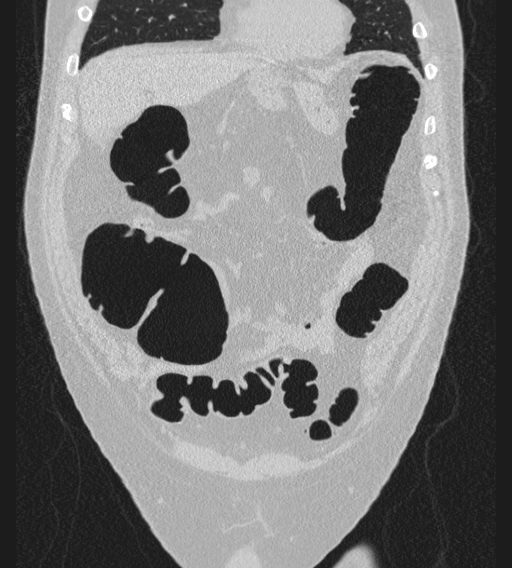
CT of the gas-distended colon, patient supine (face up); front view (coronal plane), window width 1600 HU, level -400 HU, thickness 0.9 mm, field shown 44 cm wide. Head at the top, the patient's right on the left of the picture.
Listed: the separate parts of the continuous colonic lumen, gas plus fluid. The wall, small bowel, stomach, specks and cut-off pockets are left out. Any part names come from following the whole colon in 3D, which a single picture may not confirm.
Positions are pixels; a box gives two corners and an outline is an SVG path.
10 separate pieces of colon lumen.
1. Loop of colon, on the patient's right: x1=82 y1=223 x2=227 y2=364; 6.5 cm wide; no fluid.
2. Loop of colon, on the patient's right: x1=110 y1=105 x2=188 y2=217; 4.1 cm wide; no fluid.
3. Loop of colon, on the patient's right: outline M248 372L258 376L270 395L246 414L239 411L235 415H226L215 411L211 399L206 403V413L201 414L193 410L190 400L184 395L178 399L181 406L178 410L182 412L179 420L169 421L152 411V406L165 396L157 387V380L162 375L174 373L185 376L187 385L193 382L195 376H207L211 379L213 389L227 380L240 396V388L245 391L248 388L245 379Z; 2.2 cm wide; filled with gas.
4. Loop of colon, near the midline: x1=256 y1=369 x2=273 y2=384; 0.4 cm wide; filled with gas.
5. Loop of colon, near the midline: x1=270 y1=359 x2=279 y2=376; 0.7 cm wide; no fluid.
6. Loop of colon, on the patient's left: x1=282 y1=359 x2=317 y2=417; 2.2 cm wide; gas-filled, no fluid.
7. Loop of colon, on the patient's left: outline M372 66L406 68L416 81L419 94L413 98L415 110L384 176L378 199L380 208L373 222L353 238L332 239L315 226L316 215L309 213L308 202L330 186L339 198V208L346 209V128L360 107L350 102L356 96L352 89L357 80L372 73L363 72Z; 4.8 cm wide; gas only.
8. Loop of colon, on the patient's left: x1=310 y1=420 x2=330 y2=439; 1.5 cm wide; gas only.
9. Loop of colon, on the patient's left: outline M348 388L353 389L355 391L357 398L356 403L348 417L339 425H337L330 420V409L332 405H335L337 403L336 399L339 397L341 391Z; 1.6 cm wide; no fluid.
10. Loop of colon, on the patient's left: outline M373 264L387 265L405 278L406 290L389 307L378 308L380 316L368 320L373 325L372 330H366L364 336L351 335L339 326L336 320L337 311L342 297L364 278L366 270Z; 3.4 cm wide; gas only.